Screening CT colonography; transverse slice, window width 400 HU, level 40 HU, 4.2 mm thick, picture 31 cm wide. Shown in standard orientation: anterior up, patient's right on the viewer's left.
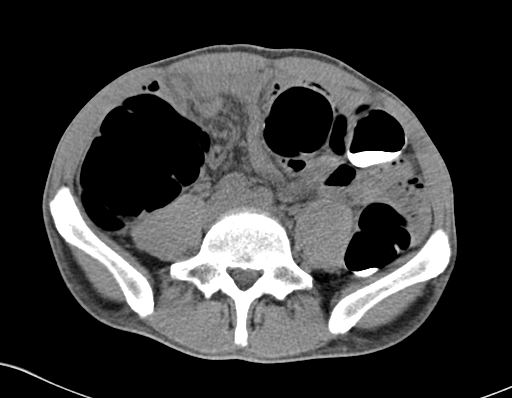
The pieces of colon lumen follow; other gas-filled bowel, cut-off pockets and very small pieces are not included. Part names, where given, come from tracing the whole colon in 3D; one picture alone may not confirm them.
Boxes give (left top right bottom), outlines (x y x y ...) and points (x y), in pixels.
Position: supine (lying on the back), as the fluid layers on the back side.
The slice lies about 2 cm below the iliac crests. 7 separate pieces of colon lumen.
1. Cecum near the ascending colon, on the patient's right: outline (143 96 159 99 184 122 193 125 203 134 205 145 192 130 192 139 202 153 201 161 194 154 190 158 197 168 194 179 185 183 172 170 168 177 178 186 178 192 163 205 149 210 145 203 135 214 113 207 82 178 82 172 94 141 106 135 102 130 106 118 116 109 138 115 140 112 127 101); 4.8 cm wide; filled with gas.
2. Upper cecum or lowest ascending colon, on the patient's right: (85 200 118 227); 0.7 cm wide; gas-filled, no fluid.
3. Sigmoid colon, near the midline: (266 124 290 152); 0.8 cm wide; gas-filled, no fluid.
4. Sigmoid colon, on the patient's left: outline (297 88 322 97 331 113 328 128 323 124 321 126 316 145 310 151 307 151 285 129 273 111 273 106 281 95); 2.8 cm wide; gas-filled, no fluid.
5. Sigmoid colon, on the patient's left: (333 119 343 149); 0.6 cm wide; filled with gas.
6. Sigmoid-descending junction, on the patient's left: outline (373 205 384 205 396 215 398 218 396 225 407 234 408 242 403 247 394 239 392 247 387 249 388 260 381 265 350 268 346 263 349 246 356 235 367 229 360 224 360 220 364 211); 2.1 cm wide; gas, with bright residue at its wall.
7. Sigmoid colon, on the patient's left: (351 112 402 166); 2.7 cm wide; about 30% fluid, tagged (1180 HU), up to 11 mm deep, fluid at (351 149 399 166).
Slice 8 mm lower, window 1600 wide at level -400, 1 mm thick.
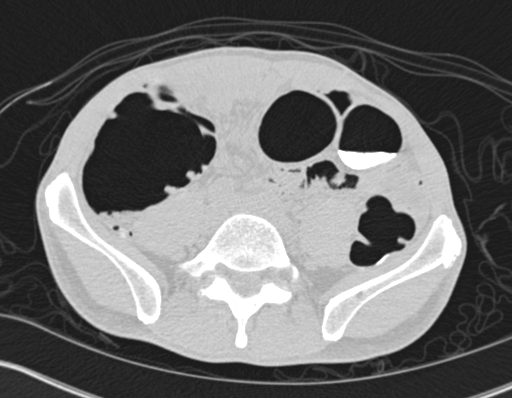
4 separate pieces of colon lumen.
1. Cecum near the ascending colon, on the patient's right: outline (134 93 146 94 155 110 182 114 183 109 211 123 213 130 195 123 203 137 214 139 213 155 207 163 200 164 200 172 185 172 188 182 184 185 167 183 163 187 166 196 155 203 141 209 97 212 84 192 84 167 105 122 115 119 115 108); 5.2 cm wide; no fluid.
2. Sigmoid colon, on the patient's left: (259 91 335 161); 4.0 cm wide; gas only.
3. Sigmoid colon, on the patient's left: (339 105 400 168); 3.3 cm wide; 25% of it is fluid, contrast-tagged, about 1190 HU, up to 12 mm deep, fluid at (339 149 396 168).
4. Sigmoid-descending junction, on the patient's left: outline (376 196 386 199 395 213 407 215 413 222 414 230 408 239 400 235 396 238 396 242 403 245 401 248 386 252 374 263 356 264 350 257 352 245 356 241 366 246 371 245 359 231 359 223 361 216 369 208 368 201); 2.3 cm wide; no fluid.
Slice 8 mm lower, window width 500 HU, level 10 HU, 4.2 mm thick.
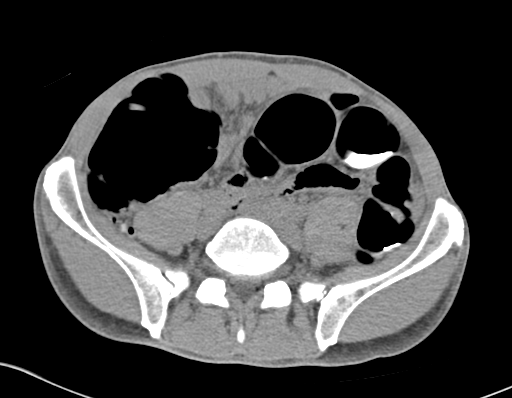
7 separate pieces of colon lumen.
1. Cecum near the ascending colon, on the patient's right: outline (167 76 182 83 191 109 202 111 216 127 216 144 207 142 204 147 215 155 193 179 179 178 145 200 127 196 101 170 92 167 89 158 119 105 123 103 122 108 130 113 149 113 149 104 132 99 134 91 149 79 168 83); 5.0 cm wide; gas-filled, no fluid.
2. Upper cecum or lowest ascending colon, on the patient's right: outline (90 179 93 180 93 182 96 185 100 184 116 195 124 202 124 204 116 208 109 206 102 207 93 197 91 192); 1.0 cm wide; no fluid.
3. Sigmoid colon, near the midline: outline (249 140 254 141 274 163 275 167 271 171 266 173 258 171 246 159 245 147); 1.1 cm wide; no fluid.
4. Sigmoid colon, on the patient's left: (256 95 333 162); 3.9 cm wide; filled with gas.
5. Sigmoid colon, on the patient's left: outline (361 108 374 110 380 115 387 137 387 147 394 134 396 142 389 155 374 163 358 166 354 164 355 150 344 140 340 142 340 132 344 123); 2.5 cm wide; about 20% fluid, contrast-tagged, about 1210 HU, up to 11 mm deep, fluid at (354 149 391 166).
6. Sigmoid-descending junction, on the patient's left: outline (370 201 376 211 388 214 397 227 409 223 411 225 410 233 401 241 394 241 383 245 381 248 362 244 358 238 358 231 365 206); 2.1 cm wide; gas-filled; some tagged residue lies along the wall.
7. Sigmoid-descending junction, on the patient's left: (374 158 408 203); 1.6 cm wide; filled with gas.